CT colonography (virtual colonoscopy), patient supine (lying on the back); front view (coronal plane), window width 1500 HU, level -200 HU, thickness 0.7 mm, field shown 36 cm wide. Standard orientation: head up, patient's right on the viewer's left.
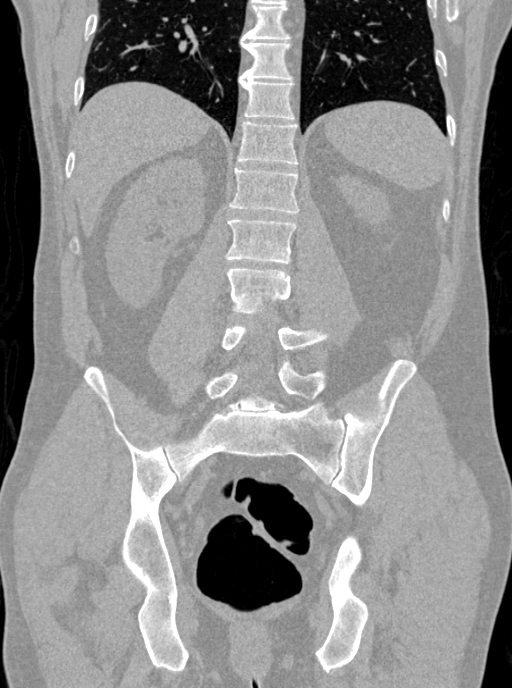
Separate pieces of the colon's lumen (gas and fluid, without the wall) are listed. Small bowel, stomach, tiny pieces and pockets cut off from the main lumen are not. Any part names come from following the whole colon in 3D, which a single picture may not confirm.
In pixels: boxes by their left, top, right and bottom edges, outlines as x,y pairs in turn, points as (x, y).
The open lumen of the colon shows in 2 places.
1. Rectum, near the midline: (l=197, t=515, r=301, b=610); 5.1 cm wide; filled with gas.
2. Sigmoid colon near the rectum, near the midline: outline (245,478,286,488,292,499,308,513,312,525,308,531,305,553,291,551,287,547,293,541,287,538,278,541,269,533,264,522,249,511,249,494,241,501,236,500,238,481); 2.8 cm wide; gas only.